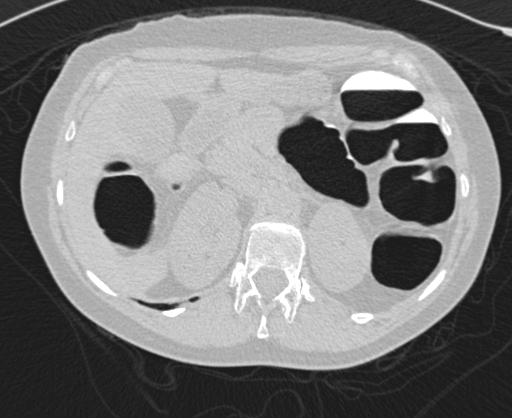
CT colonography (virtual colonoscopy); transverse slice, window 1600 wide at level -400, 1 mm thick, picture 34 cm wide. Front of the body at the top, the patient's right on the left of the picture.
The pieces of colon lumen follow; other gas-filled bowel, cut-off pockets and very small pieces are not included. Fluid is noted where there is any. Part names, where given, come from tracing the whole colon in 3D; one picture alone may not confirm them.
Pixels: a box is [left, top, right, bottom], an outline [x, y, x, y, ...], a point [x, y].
Patient prone (face down): fluid settles along the front wall.
Level: about 13 cm above the top of the iliac crests. 7 separate pieces of colon lumen.
Colonic loop, on the patient's right, at [95, 176, 153, 246]: 3.8 cm wide. Colonic loop, on the patient's right, at [107, 162, 128, 170]: 0.6 cm wide. Colonic loop, on the patient's left, at outline [307, 118, 338, 132, 345, 158, 364, 175, 367, 193, 364, 205, 315, 189, 280, 152, 282, 133]: 3.4 cm wide. Colonic loop, on the patient's left, at [341, 71, 422, 120]: 3.3 cm wide, about 35% fluid, tagged (770 HU), up to 14 mm deep, fluid at [342, 71, 417, 92]. Colonic loop, on the patient's left, at outline [417, 109, 430, 112, 438, 121, 439, 131, 446, 142, 442, 154, 410, 160, 397, 159, 395, 152, 400, 142, 393, 138, 385, 154, 369, 163, 361, 163, 353, 156, 347, 142, 350, 131, 383, 130]: 2.8 cm wide, about 15% fluid, tagged bright, near 800 HU, up to 12 mm deep, fluid at [396, 109, 438, 126]. Colonic loop, on the patient's left, at [372, 236, 440, 289]: 3.4 cm wide. Colonic loop, on the patient's left, at [380, 166, 454, 224]: 2.7 cm wide.
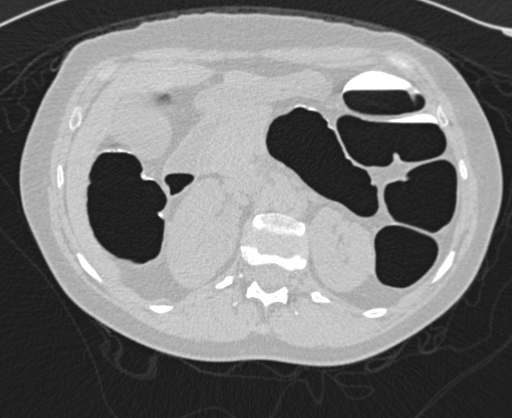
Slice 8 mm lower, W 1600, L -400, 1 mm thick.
The open lumen of the colon shows in 6 places.
Colonic loop, on the patient's right, at [87, 153, 165, 262]: 4.5 cm wide, gas-filled; some tagged residue lies along the wall. Colonic loop, on the patient's left, at outline [298, 107, 318, 113, 334, 133, 344, 158, 366, 172, 370, 185, 376, 189, 374, 213, 357, 214, 319, 193, 270, 153, 267, 135, 271, 124]: 3.8 cm wide. Colonic loop, on the patient's left, at [337, 114, 445, 165]: 2.9 cm wide, about 10% fluid, contrast-tagged, about 780 HU, up to 9 mm deep, fluid at [389, 114, 438, 126]. Colonic loop, on the patient's left, at [344, 71, 423, 114]: 2.8 cm wide, 40% of it is fluid, contrast-tagged, about 770 HU, up to 16 mm deep, fluid at [344, 71, 416, 94]. Colonic loop, on the patient's left, at [375, 226, 437, 286]: 3.5 cm wide. Colonic loop, on the patient's left, at [385, 160, 455, 231]: 3.7 cm wide.
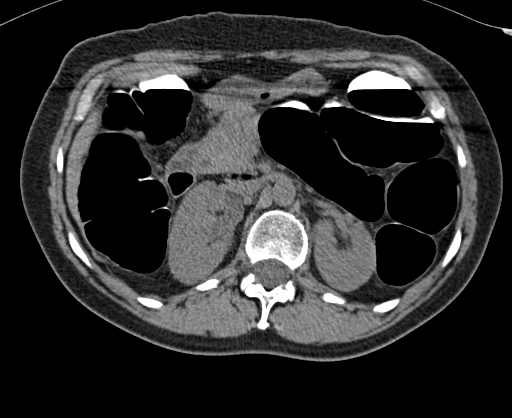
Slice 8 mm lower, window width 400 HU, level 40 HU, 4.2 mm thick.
Colon lumen: 8 pieces.
Colonic loop, on the patient's right, at [80, 134, 168, 270]: 3.9 cm wide. Colonic loop, on the patient's right, at [106, 113, 120, 126]: 0.6 cm wide. Colonic loop, on the patient's right, at outline [168, 76, 180, 79, 189, 94, 182, 121, 171, 131, 157, 135, 143, 127, 130, 126, 111, 107, 112, 97, 127, 95, 141, 116, 149, 121, 145, 110, 134, 96, 134, 89, 143, 83]: 2.9 cm wide, 20% of it is fluid, tagged bright, near 750 HU, up to 13 mm deep, fluid at [134, 76, 187, 95]. Colonic loop, on the patient's left, at outline [289, 102, 305, 106, 297, 114, 305, 120, 315, 117, 338, 156, 363, 172, 364, 182, 370, 177, 381, 180, 382, 208, 376, 218, 358, 216, 266, 150, 261, 120]: 3.3 cm wide, under 5% fluid, tagged (760 HU), up to 7 mm deep, fluid at [278, 102, 306, 111]. Colonic loop, on the patient's left, at outline [332, 103, 374, 120, 429, 118, 437, 130, 439, 146, 428, 156, 395, 160, 387, 165, 353, 160, 324, 122, 326, 105]: 3.0 cm wide, about 5% fluid, tagged (510 HU), up to 5 mm deep, fluid at [326, 103, 339, 109] and [383, 118, 433, 124]. Colonic loop, on the patient's left, at [349, 71, 421, 114]: 2.5 cm wide, 40% of it is fluid, contrast-tagged, about 800 HU, up to 14 mm deep, fluid at [349, 71, 410, 92]. Colonic loop, on the patient's left, at [377, 226, 433, 283]: 3.3 cm wide. Colonic loop, on the patient's left, at [389, 161, 455, 232]: 4.0 cm wide.